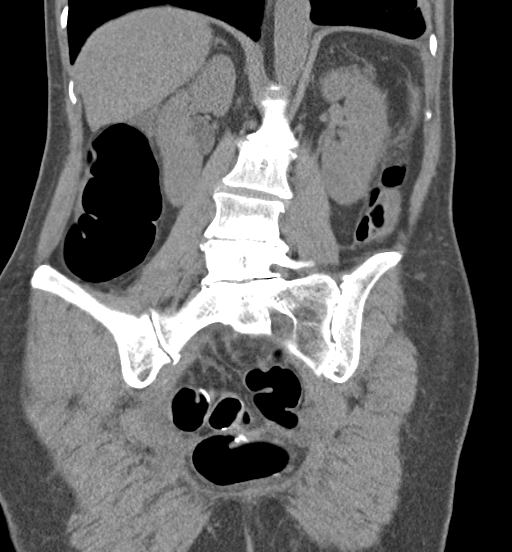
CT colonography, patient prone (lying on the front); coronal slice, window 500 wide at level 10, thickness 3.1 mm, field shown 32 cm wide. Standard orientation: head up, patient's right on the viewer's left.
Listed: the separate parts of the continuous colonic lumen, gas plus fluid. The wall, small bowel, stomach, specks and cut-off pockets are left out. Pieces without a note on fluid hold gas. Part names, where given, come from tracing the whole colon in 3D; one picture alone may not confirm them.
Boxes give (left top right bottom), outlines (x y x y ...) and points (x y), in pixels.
Colon lumen: 5 pieces.
| Part | Side | Place | Width |
| --- | --- | --- | --- |
| colonic loop | on the patient's right | (66 124 160 279) | 4.1 cm |
| colonic loop | on the patient's right | (174 391 205 429) | 1.5 cm |
| colonic loop | near the midline | (194 438 284 483) | 2.2 cm |
| colonic loop | near the midline | (211 400 239 427) | 1.1 cm |
| colonic loop | near the midline | outline (274 368 289 371 298 384 299 392 295 404 287 404 282 407 284 412 293 416 294 420 291 424 270 418 256 401 256 397 261 394 273 394 275 392 273 386 263 385 252 388 247 382 248 375 254 371 268 374) | 1.5 cm |